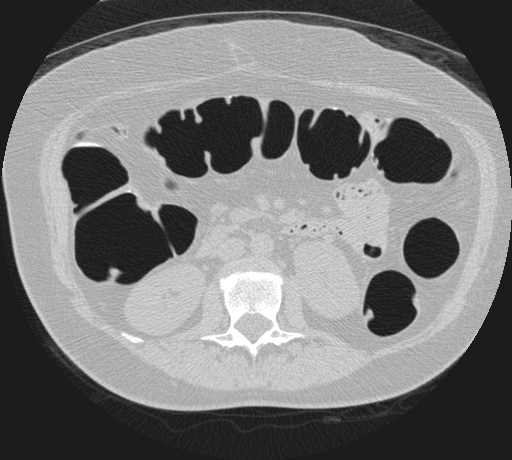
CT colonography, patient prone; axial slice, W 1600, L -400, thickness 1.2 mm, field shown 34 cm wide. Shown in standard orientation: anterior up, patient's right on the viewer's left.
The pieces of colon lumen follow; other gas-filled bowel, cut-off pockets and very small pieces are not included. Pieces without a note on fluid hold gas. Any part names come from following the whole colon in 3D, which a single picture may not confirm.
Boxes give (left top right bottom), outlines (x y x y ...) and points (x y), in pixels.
The slice lies about 8 cm above the iliac crests. 8 separate pieces of colon lumen.
| Part | Side | Place | Width | Content |
| --- | --- | --- | --- | --- |
| ascending colon near the cecum | on the patient's right | outline (79 142 99 144 118 160 126 172 127 180 75 212 78 204 72 199 62 166 66 155) | 3.3 cm | fluid fills about 5%, contrast-tagged, about 320 HU, up to 4 mm deep, fluid at (74 142 100 147) |
| hepatic flexure running into the ascending colon | on the patient's right | (75 194 196 283) | 4.3 cm | gas |
| transverse colon near the hepatic flexure | on the patient's right | (146 96 262 176) | 3.4 cm | gas |
| transverse colon | near the midline | (262 101 293 157) | 1.8 cm | gas |
| transverse colon | on the patient's left | (297 109 369 179) | 3.5 cm | gas |
| descending colon | on the patient's left | (364 271 415 335) | 2.9 cm | gas |
| transverse colon | on the patient's left | (374 118 450 182) | 3.6 cm | gas |
| transverse colon near the left colic (splenic) flexure | on the patient's left | (404 218 458 277) | 3.4 cm | gas |
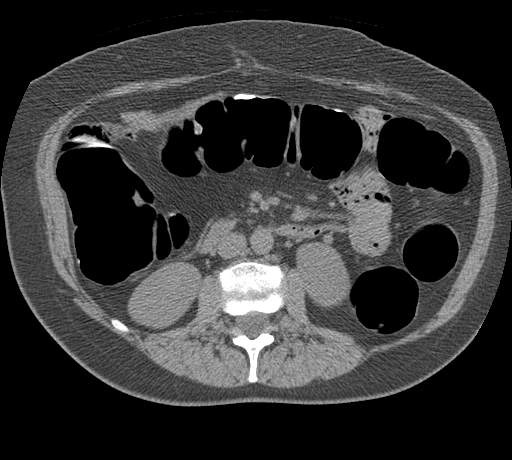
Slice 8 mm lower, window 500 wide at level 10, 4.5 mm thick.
Colon lumen: 9 pieces.
| Part | Side | Place | Width | Content |
| --- | --- | --- | --- | --- |
| ascending colon near the cecum | on the patient's right | (58 142 152 283) | 4.7 cm | under 5% fluid, tagged (290 HU), up to 5 mm deep, fluid at (86 142 109 149) |
| hepatic flexure running into the ascending colon | on the patient's right | (158 217 169 257) | 0.8 cm | gas |
| transverse colon near the hepatic flexure | near the midline | outline (237 95 274 96 287 107 279 163 256 163 255 153 248 156 249 139 244 136 237 142 241 160 229 169 213 168 201 143 187 146 197 163 196 170 179 174 169 168 164 162 164 151 179 140 186 127 196 137 203 134 198 112 216 102 227 115 230 110 226 100 234 101) | 3.1 cm | a little fluid, contrast-tagged, about 910 HU, up to 4 mm deep, fluid at (235 95 258 100) |
| hepatic flexure | on the patient's right | (171 218 185 244) | 0.9 cm | gas |
| transverse colon | on the patient's left | (301 106 359 177) | 3.1 cm | gas |
| descending colon | on the patient's left | (353 268 416 331) | 3.4 cm | gas |
| transverse colon | on the patient's left | (379 120 449 186) | 3.4 cm | gas |
| transverse colon | on the patient's left | (404 230 456 280) | 3.0 cm | gas |
| transverse colon | on the patient's left | outline (456 154 461 155 464 160 466 166 466 175 464 177 465 178 462 181 461 185 456 189 446 190 439 188 437 186 438 182) | 1.3 cm | gas |
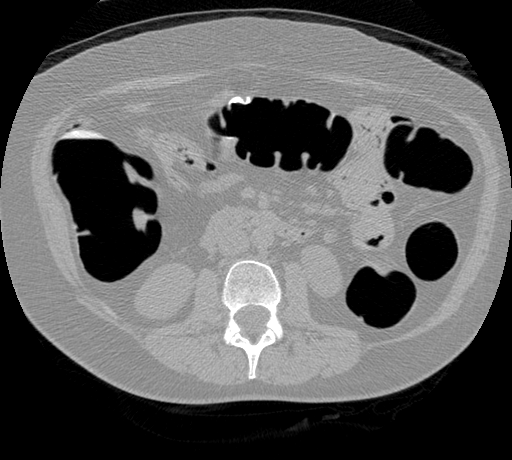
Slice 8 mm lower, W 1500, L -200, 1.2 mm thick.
The open lumen of the colon shows in 5 places.
| Part | Side | Place | Width | Content |
| --- | --- | --- | --- | --- |
| ascending colon near the cecum | on the patient's right | outline (75 130 104 136 121 152 142 159 151 170 148 178 125 159 121 162 130 184 154 192 155 211 146 212 135 206 130 216 134 228 145 234 148 221 155 220 160 226 159 242 135 268 112 281 101 280 85 268 78 237 92 233 87 228 78 230 70 201 58 182 59 172 53 170 53 153 59 138) | 4.2 cm | under 5% fluid, tagged bright, near 390 HU, up to 7 mm deep, fluid at (59 130 105 140) |
| transverse colon | near the midline | (211 97 351 170) | 3.5 cm | under 5% fluid, tagged (940 HU), up to 6 mm deep, fluid at (229 97 250 105) |
| descending colon | on the patient's left | (346 267 414 327) | 3.1 cm | gas |
| transverse colon | on the patient's left | (385 125 471 192) | 3.4 cm | gas |
| transverse colon | on the patient's left | (406 223 457 280) | 3.3 cm | gas |